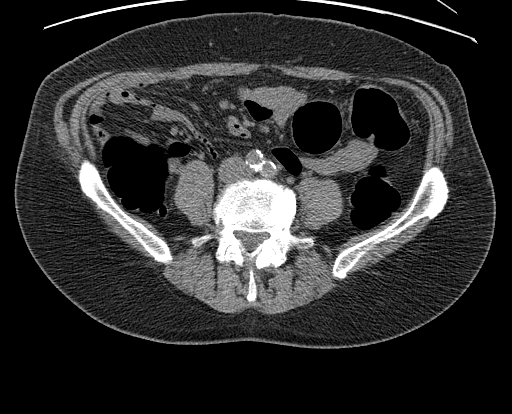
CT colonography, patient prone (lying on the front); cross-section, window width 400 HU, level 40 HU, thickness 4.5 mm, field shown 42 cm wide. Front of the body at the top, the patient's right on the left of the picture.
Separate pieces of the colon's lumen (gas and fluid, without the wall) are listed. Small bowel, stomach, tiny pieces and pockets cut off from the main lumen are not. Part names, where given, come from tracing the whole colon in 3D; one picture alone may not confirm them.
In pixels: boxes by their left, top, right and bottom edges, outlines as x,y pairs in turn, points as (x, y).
Height: about 2 cm below the iliac crests. Colon lumen: 4 pieces.
| Part | Side | Place | Width | Content |
| --- | --- | --- | --- | --- |
| cecum | on the patient's right | (l=105, t=139, r=164, b=209) | 3.9 cm | gas-filled, no fluid |
| transverse colon | on the patient's left | (l=294, t=103, r=339, b=152) | 3.7 cm | no fluid |
| sigmoid-descending junction | on the patient's left | (l=352, t=179, r=399, b=227) | 2.8 cm | gas only |
| transverse colon | on the patient's left | (l=353, t=89, r=408, b=148) | 3.2 cm | filled with gas |